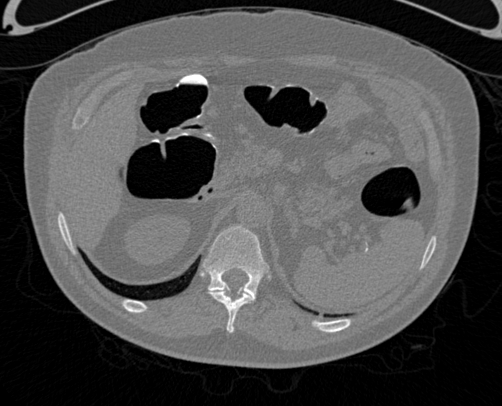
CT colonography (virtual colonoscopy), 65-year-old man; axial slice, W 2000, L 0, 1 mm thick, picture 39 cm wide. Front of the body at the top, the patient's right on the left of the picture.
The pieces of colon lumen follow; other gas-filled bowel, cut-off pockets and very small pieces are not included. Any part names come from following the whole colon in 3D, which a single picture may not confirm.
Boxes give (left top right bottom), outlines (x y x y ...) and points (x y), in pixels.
The fluid lies against the anterior wall of the bowel, so the patient is prone (lying on the front).
Level: about 14 cm above the top of the iliac crests. The open lumen of the colon shows in 4 places.
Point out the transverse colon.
On the patient's left, outline (251 86 270 88 266 98 268 101 284 88 301 88 308 93 309 105 313 107 317 101 322 103 325 113 315 126 306 131 300 131 298 127 287 122 279 126 271 125 246 99 244 91), 2.8 cm wide, gas-filled; some tagged residue lies along the wall.
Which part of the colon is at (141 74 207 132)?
Hepatic flexure, 2.8 cm wide, about 10% fluid, tagged (1060 HU), up to 11 mm deep, fluid at (176 74 207 87).
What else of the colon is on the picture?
Ascending colon near the hepatic flexure, on the patient's right, (127 132 215 198), 3.7 cm wide, a little fluid, tagged (450 HU), up to 4 mm deep, fluid at (181 132 189 136).
Descending colon, on the patient's left, (362 167 419 215), 3.1 cm wide, gas only.